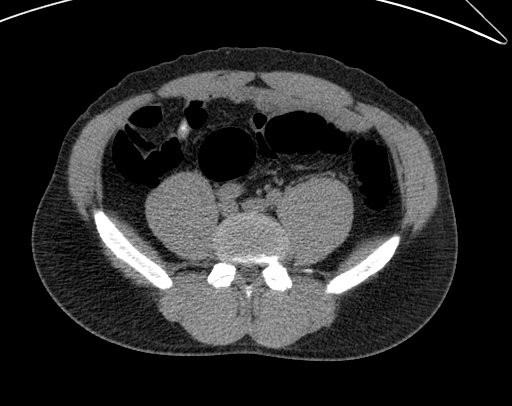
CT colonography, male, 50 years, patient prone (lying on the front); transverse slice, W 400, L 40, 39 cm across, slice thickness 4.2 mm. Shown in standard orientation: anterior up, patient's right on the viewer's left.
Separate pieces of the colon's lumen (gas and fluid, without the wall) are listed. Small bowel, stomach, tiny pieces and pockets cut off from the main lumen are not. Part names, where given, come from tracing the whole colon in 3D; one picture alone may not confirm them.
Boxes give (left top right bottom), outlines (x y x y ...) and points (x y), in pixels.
The slice lies about 1 cm below the top of the iliac crests. The open lumen of the colon shows in 3 places.
Sigmoid colon, near the midline, at (200 129 253 179): 3.6 cm wide, gas only. Sigmoid colon, on the patient's left, at (266 112 342 152): 2.7 cm wide, gas only. Junction of the sigmoid and descending colon, on the patient's left, at (354 142 390 196): 2.1 cm wide, no fluid.